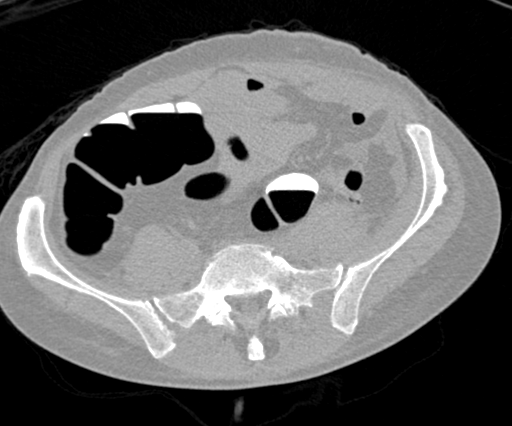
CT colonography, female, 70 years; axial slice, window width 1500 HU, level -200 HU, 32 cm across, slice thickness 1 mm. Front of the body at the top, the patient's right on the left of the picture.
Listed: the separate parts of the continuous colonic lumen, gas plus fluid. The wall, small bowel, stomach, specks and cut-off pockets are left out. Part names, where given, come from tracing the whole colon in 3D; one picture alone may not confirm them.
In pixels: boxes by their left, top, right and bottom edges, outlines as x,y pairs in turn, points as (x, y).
Patient prone (lying on the front): fluid settles along the front wall.
The slice lies about 3 cm below the iliac crests. 5 separate pieces of colon lumen.
| Part | Side | Place | Width | Content |
| --- | --- | --- | --- | --- |
| loop of colon | on the patient's right | (l=64, t=164, r=121, b=254) | 2.9 cm | gas-filled, no fluid |
| loop of colon | on the patient's right | (l=75, t=102, r=213, b=188) | 4.5 cm | fluid fills about 10%, tagged bright, near 1060 HU, fluid at outline (182,102,195,104,201,111,200,115,196,113,135,113,127,118,127,126,117,123,100,124,100,121,118,113,126,113,130,110,155,105,176,104) |
| loop of colon | on the patient's right | (l=186, t=173, r=225, b=198) | 1.5 cm | no fluid |
| loop of colon | near the midline | (l=252, t=199, r=277, b=230) | 1.3 cm | no fluid |
| loop of colon | on the patient's left | (l=268, t=173, r=316, b=221) | 2.5 cm | 40% of it is fluid, tagged bright, near 1060 HU, up to 12 mm deep, fluid at (l=268, t=173, r=316, b=192) |